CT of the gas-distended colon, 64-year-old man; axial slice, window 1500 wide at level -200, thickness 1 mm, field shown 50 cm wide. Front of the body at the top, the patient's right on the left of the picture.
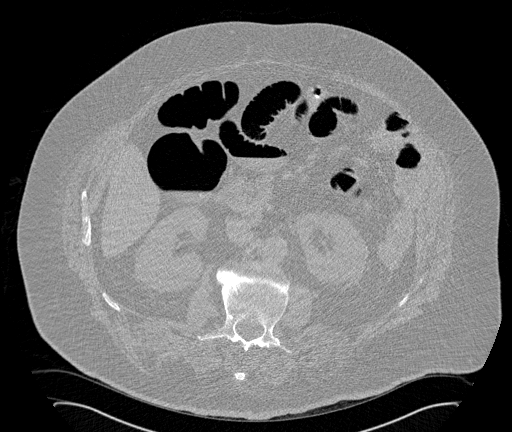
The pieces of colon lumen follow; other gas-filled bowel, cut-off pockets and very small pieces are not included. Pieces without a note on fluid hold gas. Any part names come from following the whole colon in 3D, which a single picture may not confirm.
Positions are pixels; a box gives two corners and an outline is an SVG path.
The fluid lies against the back wall of the bowel, so the patient is supine (lying on the back).
Level: about 7 cm above the iliac crests. The open lumen of the colon shows in 3 places.
1. Loop of colon, on the patient's right: x1=148 y1=133 x2=226 y2=203; 5.3 cm wide; fluid fills about 15%, not tagged, about 20 HU, up to 16 mm deep, fluid at x1=160 y1=188 x2=215 y2=203.
2. Loop of colon, on the patient's right: outline M211 81L220 84L221 97L224 101L226 82L235 84L238 91L236 102L219 118L208 117L202 128L194 124L190 127L169 126L161 122L158 112L171 97L177 94L183 96L184 92L192 87H198L201 91L203 83Z; 3.3 cm wide.
3. Loop of colon, on the patient's left: outline M339 173L347 175L355 180L345 190H343L336 181L334 182V186H332L331 184L332 178H334Z; 1.3 cm wide.
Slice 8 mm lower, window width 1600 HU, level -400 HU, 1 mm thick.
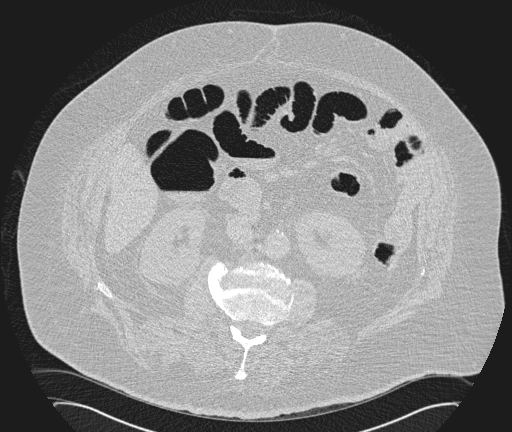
4 separate pieces of colon lumen.
1. Loop of colon, on the patient's right: outline M159 131H167L169 132V135L150 155L147 152L148 141L154 134Z; 1.2 cm wide.
2. Loop of colon, on the patient's right: x1=151 y1=130 x2=217 y2=206; 5.3 cm wide; about 20% fluid, not tagged, about 10 HU, up to 19 mm deep, fluid at x1=159 y1=188 x2=210 y2=206.
3. Loop of colon, on the patient's right: outline M207 85L218 87L223 93L221 103L217 107L208 110L198 117L188 116L182 119H174L166 114L168 115L170 113L168 109L170 101L178 97L181 99L186 111L188 108L183 96L187 91L192 89H198L200 91L202 99L206 104L207 99L203 88Z; 1.8 cm wide.
4. Loop of colon, on the patient's left: outline M340 173L351 175L355 178V181L358 184V189L355 193L350 195L346 191L335 189L332 186L333 180H336L337 182L339 181Z; 1.7 cm wide.
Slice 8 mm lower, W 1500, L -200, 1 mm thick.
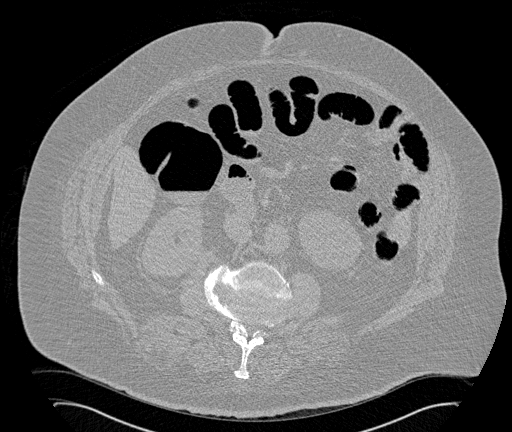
2 separate pieces of colon lumen.
1. Loop of colon, on the patient's right: x1=139 y1=122 x2=221 y2=206; 4.9 cm wide; 15% of it is fluid, untagged (20 HU), up to 19 mm deep, fluid at x1=161 y1=188 x2=210 y2=206.
2. Loop of colon, on the patient's left: x1=331 y1=171 x2=355 y2=190; 1.8 cm wide.